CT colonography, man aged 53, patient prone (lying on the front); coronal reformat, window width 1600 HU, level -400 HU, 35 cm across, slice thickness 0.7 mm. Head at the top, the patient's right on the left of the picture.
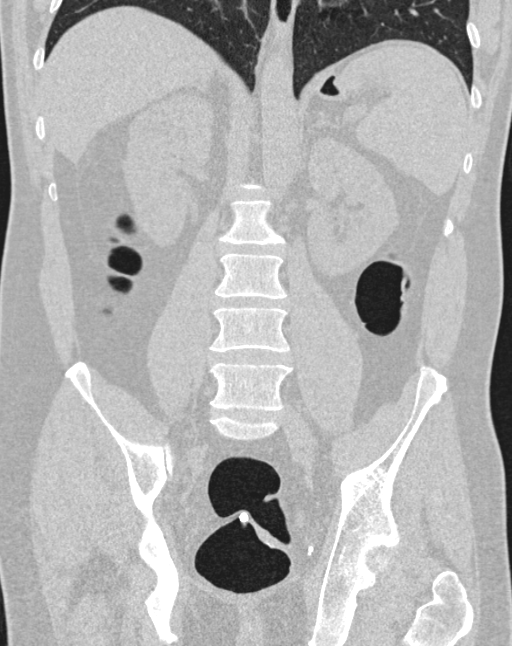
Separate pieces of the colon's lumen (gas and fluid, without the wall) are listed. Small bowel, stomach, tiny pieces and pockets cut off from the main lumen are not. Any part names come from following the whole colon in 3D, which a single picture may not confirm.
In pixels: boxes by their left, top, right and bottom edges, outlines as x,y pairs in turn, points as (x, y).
Colon lumen: 5 pieces.
Ascending colon near the cecum, on the patient's right, at (l=109, t=247, r=140, b=274): 1.6 cm wide, gas only. Cecum-ascending junction, on the patient's right, at (l=110, t=277, r=129, b=289): 0.8 cm wide, gas only. Rectum, near the midline, at outline (236,518,242,528,249,523,263,544,286,555,288,571,279,581,257,590,237,592,212,583,197,570,196,555,201,545): 4.3 cm wide, gas-filled; some tagged residue lies along the wall. Rectum, near the midline, at outline (233,458,264,462,278,476,278,488,267,493,262,501,277,501,288,542,279,540,262,527,247,509,241,508,225,516,216,512,209,495,211,475,221,462): 3.5 cm wide, no fluid. Descending colon, on the patient's left, at (l=356, t=262, r=401, b=334): 3.0 cm wide, filled with gas.